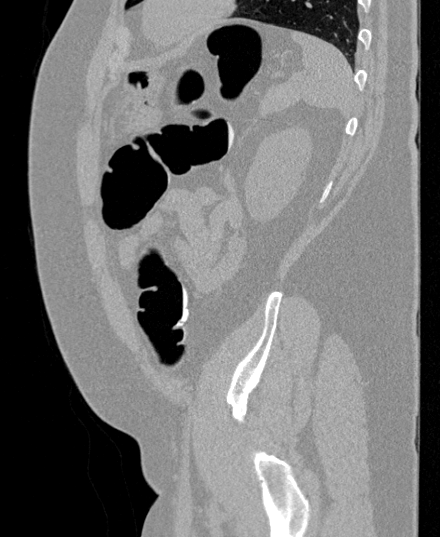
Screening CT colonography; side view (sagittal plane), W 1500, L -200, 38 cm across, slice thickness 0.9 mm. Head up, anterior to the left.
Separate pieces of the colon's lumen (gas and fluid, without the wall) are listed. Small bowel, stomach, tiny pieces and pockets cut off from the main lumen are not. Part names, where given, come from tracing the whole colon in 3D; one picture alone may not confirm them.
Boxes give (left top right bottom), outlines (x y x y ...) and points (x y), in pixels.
Patient supine: fluid settles along the posterior wall.
The plane lies 9 cm left of the midline. The open lumen of the colon shows in 5 places.
Transverse colon at (101 138 166 229): 4.6 cm wide, filled with gas. Descending colon near the sigmoid colon at (138 252 187 364): 3.5 cm wide, about 5% fluid, tagged (570 HU), fluid at (173 289 187 327). Transverse colon at outline (217 119 223 119 230 125 233 133 231 147 219 158 191 164 182 173 172 172 147 140 149 135 161 135 161 129 169 125 186 126 192 131 194 126 205 127): 3.5 cm wide, 5% of it is fluid, contrast-tagged, about 370 HU, up to 6 mm deep, fluid at (227 124 233 147). Transverse colon near the left colic (splenic) flexure at (178 71 203 102): 2.1 cm wide, gas only. Descending colon running into the left colic (splenic) flexure at (207 25 260 98): 3.7 cm wide, gas only.